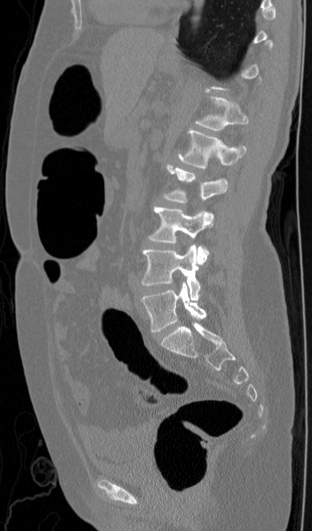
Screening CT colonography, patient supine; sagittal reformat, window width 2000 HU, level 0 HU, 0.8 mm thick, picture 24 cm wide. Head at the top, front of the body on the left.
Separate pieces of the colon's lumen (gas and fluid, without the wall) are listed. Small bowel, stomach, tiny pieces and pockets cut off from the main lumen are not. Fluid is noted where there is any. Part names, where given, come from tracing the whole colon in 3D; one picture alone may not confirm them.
In pixels: boxes by their left, top, right and bottom edges, outlines as x,y pairs in turn, points as (x, y).
The plane lies 2 cm left of the midline. The open lumen of the colon shows in 4 places.
Transverse colon running into the hepatic flexure at (l=37, t=148, r=103, b=258): 4.7 cm wide. Transverse colon at (l=49, t=65, r=100, b=135): 3.7 cm wide. Sigmoid colon at outline (110,309,121,311,130,317,139,331,143,346,157,365,186,382,186,388,182,392,161,392,151,383,151,376,143,379,130,370,126,362,117,358,103,330,103,315): 2.5 cm wide. Rectum at outline (201,401,225,401,240,410,241,416,234,426,216,436,189,421,180,421,185,429,201,439,198,442,206,451,202,477,178,490,169,485,156,461,154,451,158,430,164,419,179,408): 3.7 cm wide.